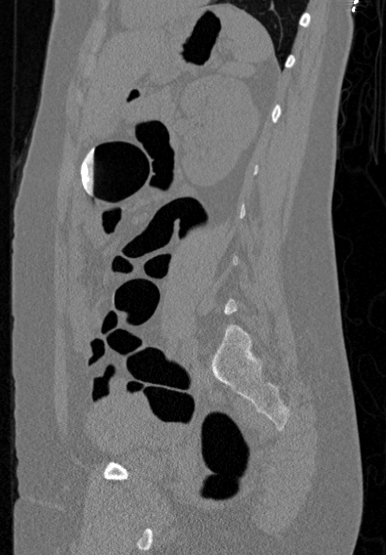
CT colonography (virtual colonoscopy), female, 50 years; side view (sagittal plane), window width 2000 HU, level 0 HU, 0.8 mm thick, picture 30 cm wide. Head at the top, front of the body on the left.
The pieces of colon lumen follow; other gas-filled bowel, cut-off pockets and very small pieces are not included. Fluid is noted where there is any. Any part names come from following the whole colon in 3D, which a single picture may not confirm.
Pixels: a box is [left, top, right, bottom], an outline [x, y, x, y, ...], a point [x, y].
The fluid lies against the anterior wall of the bowel, so the patient is prone (lying on the front).
The plane lies 4 cm left of the midline. Colon lumen: 3 pieces.
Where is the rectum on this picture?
[202, 413, 248, 499], 3.4 cm wide.
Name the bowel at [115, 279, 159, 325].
Sigmoid colon, 2.8 cm wide.
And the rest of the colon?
Transverse colon, [80, 142, 148, 202], 4.6 cm wide, about 15% fluid, tagged (830 HU), up to 13 mm deep, fluid at [80, 148, 96, 196].